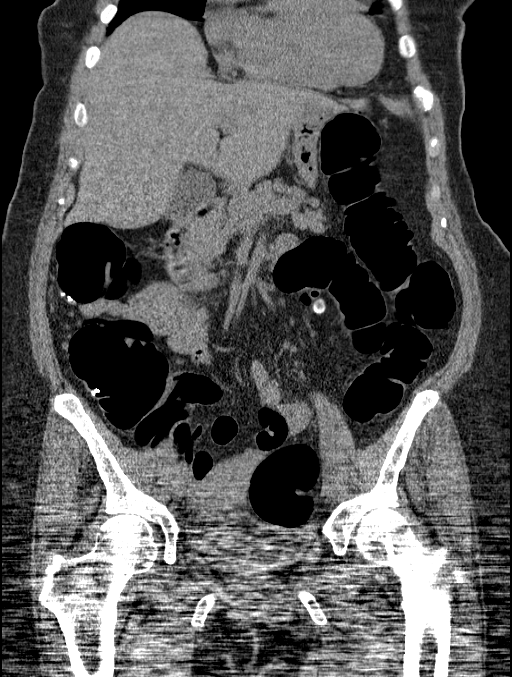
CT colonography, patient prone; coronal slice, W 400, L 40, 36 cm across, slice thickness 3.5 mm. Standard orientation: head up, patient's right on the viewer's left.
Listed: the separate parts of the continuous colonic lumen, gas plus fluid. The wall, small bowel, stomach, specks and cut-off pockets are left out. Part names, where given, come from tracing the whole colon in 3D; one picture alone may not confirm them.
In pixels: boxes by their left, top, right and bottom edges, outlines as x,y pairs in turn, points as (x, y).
The open lumen of the colon shows in 11 places.
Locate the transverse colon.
Left colic (splenic) flexure running into the transverse colon, on the patient's left, (l=322, t=115, r=378, b=169), 2.8 cm wide, filled with gas; on the patient's left, outline (367,162,364,167,369,169,376,179,370,192,356,200,346,202,336,200,330,188,330,179,335,176,347,174), 1.9 cm wide, gas-filled, no fluid; on the patient's left, outline (376,195,386,200,384,210,399,215,391,224,404,223,401,233,409,231,411,235,404,245,414,257,412,268,392,288,382,286,385,281,357,252,352,235,345,230,346,219,358,213,347,210), 3.1 cm wide, no fluid; on the patient's left, outline (433,265,446,274,452,291,450,301,454,307,448,312,450,317,440,326,425,327,416,319,415,313,409,307,403,309,397,306,396,299,400,293,410,288,411,280,421,266,432,268), 3.1 cm wide, gas-filled, no fluid.
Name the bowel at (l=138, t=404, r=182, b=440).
Cecum near the ascending colon, 1.2 cm wide, no fluid.
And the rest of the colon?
Hepatic flexure, on the patient's right, outline (79,223,97,229,105,228,124,249,124,258,116,270,113,269,111,257,106,257,99,292,89,301,76,297,65,286,60,278,61,263,57,258,58,247,66,242,63,237,65,230), 3.1 cm wide, gas, with bright residue at its wall.
Ascending colon near the cecum, on the patient's right, outline (126,321,141,324,149,333,147,338,120,335,126,348,132,352,136,344,143,349,153,346,149,354,163,357,166,370,161,391,148,410,128,427,120,427,108,416,114,413,101,404,114,395,98,395,105,391,92,387,76,373,71,358,76,353,70,345,81,330,99,331), 3.8 cm wide, gas-filled; some tagged residue lies along the wall.
Sigmoid colon, near the midline, (l=250, t=448, r=316, b=525), 2.9 cm wide, gas-filled; some tagged residue lies along the wall.
Sigmoid colon, on the patient's left, outline (319,237,342,244,344,254,352,256,354,264,365,273,366,284,381,298,382,317,351,327,341,302,330,289,336,273,325,286,305,285,286,290,277,284,274,272,282,257,309,239), 3.1 cm wide, filled with gas.
Sigmoid colon near the descending colon, on the patient's left, outline (394,325,397,329,410,328,422,335,430,346,429,353,415,359,423,365,410,381,391,374,373,373,376,378,399,386,399,398,387,411,377,410,368,419,357,419,346,410,345,397,360,376,372,375,367,372,371,366,382,364,382,359,392,357,396,347,391,346,386,351,383,347,388,331), 2.6 cm wide, gas-filled, no fluid.
Sigmoid colon, on the patient's left, (l=355, t=325, r=380, b=351), 1.5 cm wide, gas-filled, no fluid.